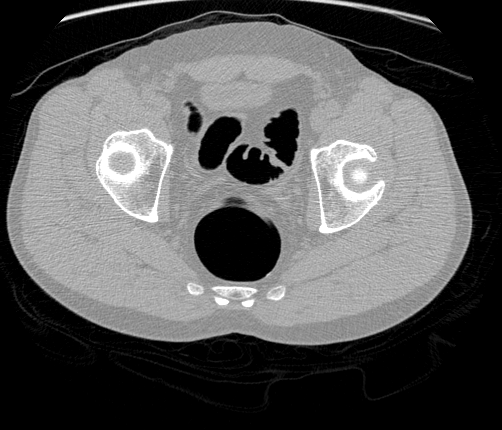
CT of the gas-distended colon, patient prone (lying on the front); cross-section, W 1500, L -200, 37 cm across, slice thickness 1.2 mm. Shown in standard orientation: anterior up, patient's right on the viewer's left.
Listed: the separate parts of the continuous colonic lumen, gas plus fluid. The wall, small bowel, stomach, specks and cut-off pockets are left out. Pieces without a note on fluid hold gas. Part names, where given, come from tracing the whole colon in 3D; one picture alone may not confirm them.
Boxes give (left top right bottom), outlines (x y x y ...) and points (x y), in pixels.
Height: about 13 cm below the top of the iliac crests. Colon lumen: 3 pieces.
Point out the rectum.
Across the midline, (195 207 279 280), 5.3 cm wide.
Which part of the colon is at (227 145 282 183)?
Sigmoid colon, 1.9 cm wide.
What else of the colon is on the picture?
Sigmoid colon, on the patient's left, outline (287 110 292 110 296 113 298 130 294 138 296 149 293 152 293 157 289 165 276 155 278 152 273 147 265 142 269 142 271 139 265 135 264 130 265 127 273 121 271 119 278 118 282 112), 2.1 cm wide.